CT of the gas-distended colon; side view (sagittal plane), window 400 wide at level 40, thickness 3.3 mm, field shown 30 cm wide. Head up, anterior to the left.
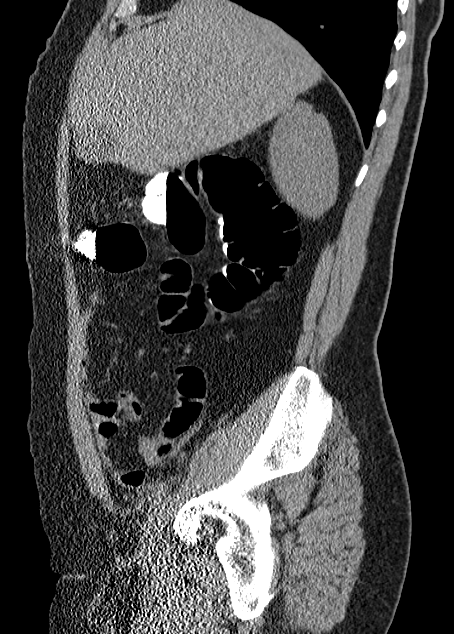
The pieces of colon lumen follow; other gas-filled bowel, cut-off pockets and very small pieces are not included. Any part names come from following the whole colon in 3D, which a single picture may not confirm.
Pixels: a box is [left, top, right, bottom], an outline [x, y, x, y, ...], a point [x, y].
Patient prone: fluid settles along the front wall.
The plane lies 6 cm right of the midline. 6 separate pieces of colon lumen.
Colon at [75, 224, 144, 271]: 2.9 cm wide, fluid fills about 20%, tagged bright, near 850 HU, up to 15 mm deep, fluid at [75, 230, 97, 258]. Colon at outline [162, 175, 177, 179, 202, 219, 202, 243, 195, 251, 179, 249, 171, 240, 167, 225, 152, 221, 144, 214, 142, 204, 148, 184]: 2.9 cm wide, 35% of it is fluid, tagged (1240 HU), up to 19 mm deep, fluid at [142, 175, 169, 224]. Colon at [187, 162, 197, 192]: 0.5 cm wide, gas only. Colon at outline [212, 156, 250, 162, 263, 178, 255, 187, 259, 189, 267, 183, 278, 201, 269, 210, 283, 205, 294, 218, 293, 226, 279, 232, 297, 234, 292, 261, 278, 263, 274, 268, 280, 271, 265, 283, 262, 278, 266, 269, 261, 264, 249, 266, 245, 255, 240, 254, 236, 260, 223, 250, 224, 244, 235, 245, 237, 240, 222, 239, 218, 221, 225, 216, 224, 212, 212, 203, 204, 186, 203, 161]: 3.2 cm wide, under 5% fluid, contrast-tagged, about 620 HU, up to 5 mm deep, fluid at [218, 218, 224, 240]. Colon at outline [218, 275, 221, 275, 230, 288, 234, 291, 240, 301, 238, 307, 224, 309, 218, 307, 213, 302, 210, 286, 212, 280]: 1.5 cm wide, filled with gas. Colon at outline [230, 265, 238, 265, 239, 267, 247, 270, 252, 275, 253, 281, 257, 287, 257, 290, 253, 295, 243, 296, 237, 288, 237, 286, 229, 279, 227, 269]: 1.2 cm wide, filled with gas.